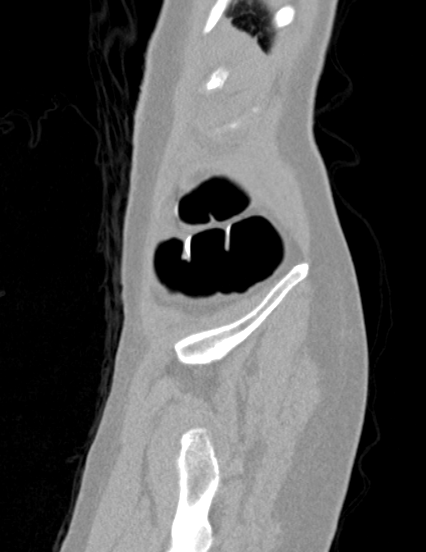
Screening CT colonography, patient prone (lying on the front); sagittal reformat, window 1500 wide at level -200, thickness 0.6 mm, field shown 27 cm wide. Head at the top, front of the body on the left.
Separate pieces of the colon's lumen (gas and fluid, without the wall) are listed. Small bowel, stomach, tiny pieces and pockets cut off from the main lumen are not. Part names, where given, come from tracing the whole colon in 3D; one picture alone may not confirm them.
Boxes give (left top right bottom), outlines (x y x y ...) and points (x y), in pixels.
The plane lies 12 cm right of the midline. The open lumen of the colon shows in 2 places.
1. Colon: (154 216 282 296); 3.3 cm wide; gas, with bright residue at its wall.
2. Colon: (179 178 248 223); 2.3 cm wide; no fluid.